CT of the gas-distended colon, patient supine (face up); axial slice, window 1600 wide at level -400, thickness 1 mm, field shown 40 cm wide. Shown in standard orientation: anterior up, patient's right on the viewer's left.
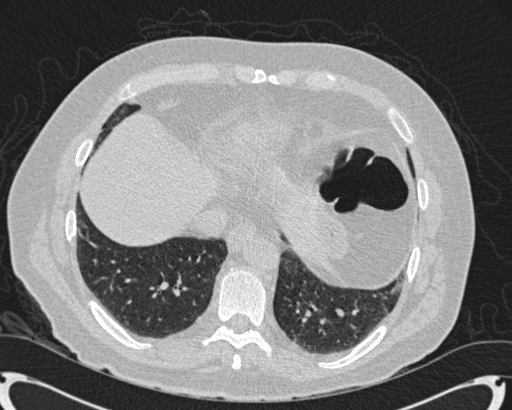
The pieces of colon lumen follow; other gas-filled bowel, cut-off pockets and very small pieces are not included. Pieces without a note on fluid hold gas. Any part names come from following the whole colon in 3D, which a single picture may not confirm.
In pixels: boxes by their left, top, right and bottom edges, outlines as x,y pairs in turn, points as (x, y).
Height: about 22 cm above the top of the iliac crests. One piece of colon lumen.
Left colic (splenic) flexure, on the patient's left, at (l=320, t=148, r=407, b=212): 3.5 cm wide.